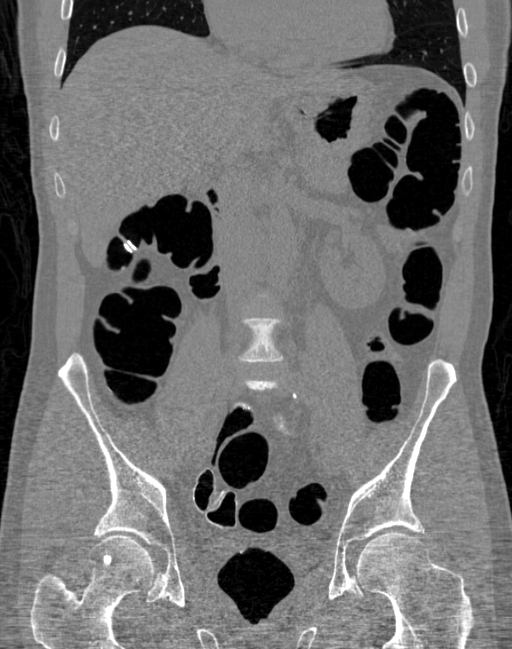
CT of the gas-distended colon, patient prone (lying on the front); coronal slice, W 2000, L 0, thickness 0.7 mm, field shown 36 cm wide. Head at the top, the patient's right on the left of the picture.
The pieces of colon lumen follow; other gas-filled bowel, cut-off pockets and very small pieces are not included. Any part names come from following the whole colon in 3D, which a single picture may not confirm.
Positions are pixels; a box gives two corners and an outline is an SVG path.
14 separate pieces of colon lumen.
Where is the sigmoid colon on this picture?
Near the midline, x1=219 y1=433 x2=267 y2=488, 3.1 cm wide, no fluid; near the midline, x1=239 y1=499 x2=276 y2=531, 2.3 cm wide, gas-filled, no fluid; on the patient's left, x1=289 y1=483 x2=325 y2=524, 1.9 cm wide, filled with gas.
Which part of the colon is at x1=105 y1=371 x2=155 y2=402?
Cecum near the ascending colon, 1.8 cm wide, filled with gas.
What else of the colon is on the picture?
Ascending colon near the cecum, on the patient's right, x1=94 y1=286 x2=180 y2=376, 3.7 cm wide, gas only.
Hepatic flexure, on the patient's right, outline M174 195L186 200V213L192 210L194 201L207 208L212 245L203 265L196 266L199 255L185 267L176 265L171 251L158 250L153 233L150 243L142 237L139 239L127 263L112 268L108 261L112 240L116 237L121 242L132 241L120 231L126 217Z, 3.2 cm wide, a little fluid, contrast-tagged, about 1060 HU, fluid at x1=122 y1=240 x2=138 y2=253.
Transverse colon, on the patient's right, x1=134 y1=261 x2=149 y2=279, 0.8 cm wide, filled with gas.
Rectum, near the midline, outline M249 548L276 557L293 579L290 590L256 623L244 617L237 603L218 583L221 569L233 556L242 555Z, 4.1 cm wide, gas-filled; some tagged residue lies along the wall.
Descending colon near the splenic flexure, on the patient's left, x1=348 y1=143 x2=396 y2=200, 2.7 cm wide, no fluid.
Junction of the sigmoid and descending colon, on the patient's left, x1=362 y1=362 x2=399 y2=421, 2.6 cm wide, gas-filled, no fluid.
Descending colon running into the splenic flexure, on the patient's left, x1=385 y1=117 x2=405 y2=142, 1.2 cm wide, filled with gas.
Splenic flexure running into the transverse colon, on the patient's left, outline M420 89L443 93L456 110L458 121L454 125L459 130V142L455 146L460 150L459 158L451 160L458 164L456 183L447 210L442 213L435 207L431 209L438 217L436 222L416 229L400 228L391 222L387 205L404 176L424 179L419 171L410 170L406 157L414 129L428 116L426 110L418 108L403 116L397 108Z, 3.2 cm wide, gas only.
Descending colon, on the patient's left, x1=389 y1=309 x2=432 y2=344, 1.9 cm wide, gas only.
Descending colon, on the patient's left, x1=403 y1=247 x2=441 y2=308, 2.6 cm wide, filled with gas.